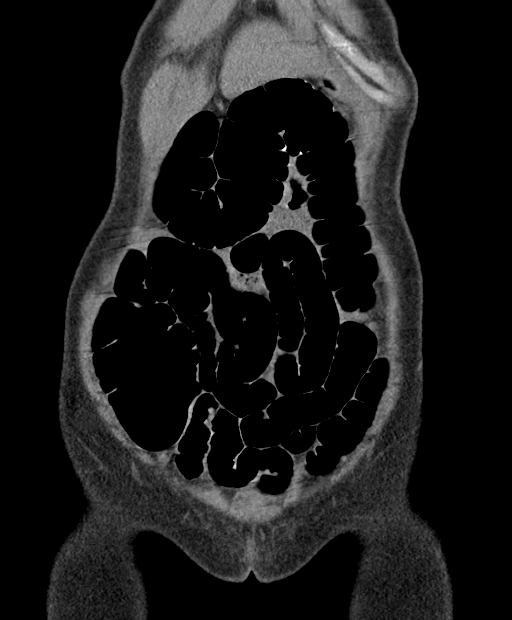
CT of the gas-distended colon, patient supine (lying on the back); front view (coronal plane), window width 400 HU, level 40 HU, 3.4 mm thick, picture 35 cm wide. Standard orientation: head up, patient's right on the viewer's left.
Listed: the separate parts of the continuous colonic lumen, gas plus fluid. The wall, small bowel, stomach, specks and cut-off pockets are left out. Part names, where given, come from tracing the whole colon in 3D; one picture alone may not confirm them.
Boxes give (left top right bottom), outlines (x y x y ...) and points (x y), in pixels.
Colon lumen: 4 pieces.
Cecum, on the patient's right, at (94 299 198 449): 5.3 cm wide, gas only. Transverse colon near the right colic (hepatic) flexure, across the midline, at outline (283 80 317 91 344 126 351 205 360 214 355 226 366 240 360 254 374 264 370 297 352 308 338 294 346 284 333 288 328 280 325 262 334 256 325 255 324 248 333 242 314 234 327 218 312 212 310 201 321 194 310 186 318 179 299 165 311 149 289 152 285 128 275 132 282 142 276 151 287 157 280 164 285 177 273 178 281 193 275 203 267 201 271 207 258 228 224 246 199 245 177 235 156 206 176 140 191 119 209 113 217 124 214 144 207 155 192 157 208 159 215 179 205 189 187 191 198 193 200 202 211 191 222 211 216 187 232 179 221 176 215 153 225 120 236 122 228 114 231 105 246 92 266 92 267 84): 4.1 cm wide, gas only. Sigmoid colon, on the patient's left, at outline (352 401 371 407 369 421 362 429 358 439 349 448 337 454 329 465 316 470 312 468 308 462 308 455 312 454 319 459 317 448 326 448 325 443 319 438 320 425 334 418 340 418 349 423 351 421 343 412): 2.0 cm wide, gas-filled, no fluid. Sigmoid colon, on the patient's left, at outline (377 360 381 360 384 363 384 376 377 397 374 403 371 404 367 400 358 398 357 393 358 388 367 374 370 374 371 376 372 374 376 373 371 370 375 361): 1.4 cm wide, filled with gas.